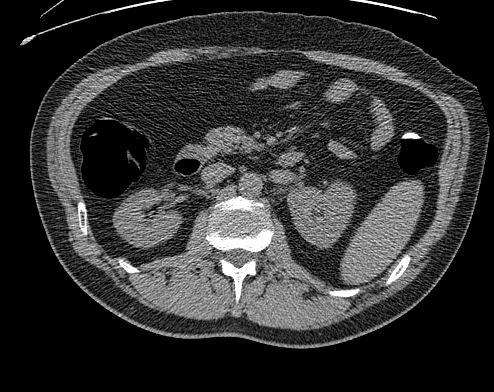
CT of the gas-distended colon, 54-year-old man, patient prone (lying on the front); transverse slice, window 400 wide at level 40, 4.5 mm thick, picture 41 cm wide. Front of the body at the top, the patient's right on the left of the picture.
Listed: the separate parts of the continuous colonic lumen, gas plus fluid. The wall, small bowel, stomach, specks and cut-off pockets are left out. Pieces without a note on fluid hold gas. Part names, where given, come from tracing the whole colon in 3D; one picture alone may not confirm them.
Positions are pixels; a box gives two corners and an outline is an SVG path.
The slice lies about 9 cm above the top of the iliac crests. 2 separate pieces of colon lumen.
Right colic (hepatic) flexure running into the ascending colon, on the patient's right, at outline M100 121H112L125 128L143 149L142 154L136 153L126 140L122 141L129 182L122 191L108 196L90 187L82 167L85 156L82 144L90 138L97 139L96 143L99 144L109 135L98 126Z: 3.6 cm wide. Descending colon, on the patient's left, at x1=398 y1=141 x2=436 y2=171: 2.0 cm wide.